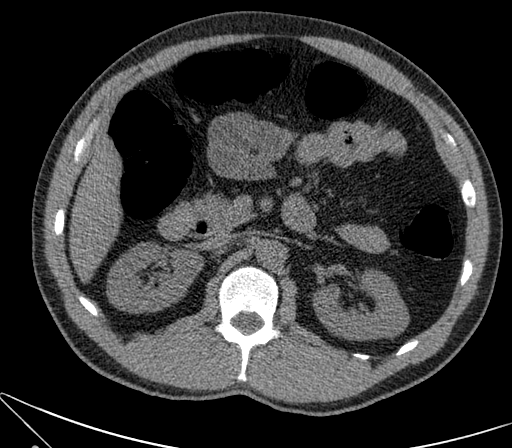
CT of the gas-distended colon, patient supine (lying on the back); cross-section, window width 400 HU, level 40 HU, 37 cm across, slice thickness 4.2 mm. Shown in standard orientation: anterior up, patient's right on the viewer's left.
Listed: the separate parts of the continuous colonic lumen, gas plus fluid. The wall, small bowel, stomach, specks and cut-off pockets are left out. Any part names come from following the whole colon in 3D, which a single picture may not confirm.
Pixels: a box is [left, top, right, bottom], an outline [x, y, x, y, ...], a point [x, y].
The slice lies about 12 cm above the top of the iliac crests. The open lumen of the colon shows in 4 places.
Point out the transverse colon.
Near the midline, [178, 52, 270, 101], 3.0 cm wide, filled with gas; on the patient's left, [307, 64, 364, 117], 3.7 cm wide, gas-filled, no fluid.
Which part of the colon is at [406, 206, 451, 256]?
Descending colon, 2.7 cm wide, no fluid.
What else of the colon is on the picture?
Hepatic flexure running into the ascending colon, on the patient's right, [112, 93, 190, 217], 3.5 cm wide, filled with gas.